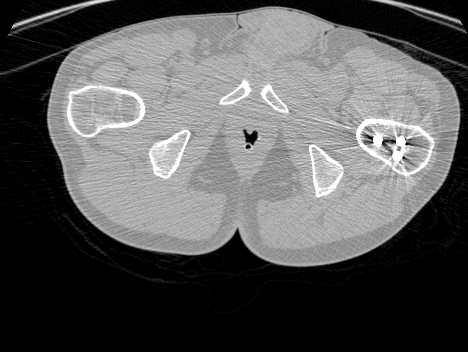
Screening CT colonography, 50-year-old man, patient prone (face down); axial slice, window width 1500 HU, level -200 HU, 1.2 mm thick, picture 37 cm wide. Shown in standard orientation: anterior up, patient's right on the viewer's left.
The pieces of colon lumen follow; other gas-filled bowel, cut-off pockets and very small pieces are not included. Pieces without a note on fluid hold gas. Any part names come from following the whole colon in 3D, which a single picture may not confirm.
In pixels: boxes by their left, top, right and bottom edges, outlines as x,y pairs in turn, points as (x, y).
Height: about 18 cm below the iliac crests. Colon lumen: one piece.
1. Rectum, near the midline: (l=244, t=130, r=256, b=144); 0.6 cm wide.